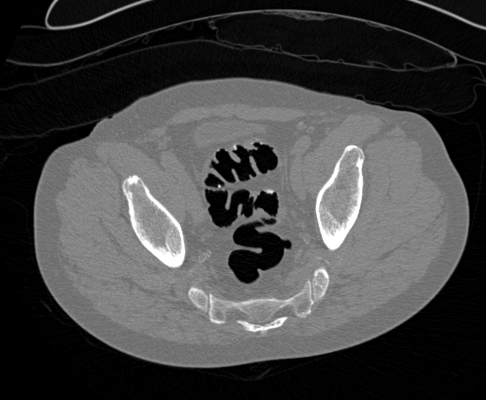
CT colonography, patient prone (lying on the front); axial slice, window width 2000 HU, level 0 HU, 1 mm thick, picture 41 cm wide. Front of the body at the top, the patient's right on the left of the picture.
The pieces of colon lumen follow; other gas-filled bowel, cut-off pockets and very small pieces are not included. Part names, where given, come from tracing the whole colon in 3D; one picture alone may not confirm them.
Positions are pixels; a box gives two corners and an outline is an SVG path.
Level: about 10 cm below the top of the iliac crests. 5 separate pieces of colon lumen.
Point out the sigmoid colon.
On the patient's right, x1=205 y1=174 x2=223 y2=186, 0.8 cm wide, filled with gas; on the patient's right, outline M206 190L213 192L226 191L224 208L227 211L230 208L232 195L238 191H247L248 198L252 197L251 214L246 216L244 213H241L244 204L239 202L236 207V217L230 224L221 226L216 224L209 212L211 204L207 200Z, 1.5 cm wide, gas only; near the midline, outline M255 143L272 148L271 151L276 157V165L273 168H268L265 172H262L254 157L250 154L248 162L255 175L249 173L247 179L241 180L236 170L232 167L230 172L234 181H229L212 165V162L215 164L219 163L216 153L222 149L227 152L234 162L240 163L241 158L233 151H236L238 146L247 152L250 150L256 151L259 147Z, 1.6 cm wide, gas-filled; some tagged residue lies along the wall; near the midline, outline M257 222L261 224L253 228L258 233H271L283 241H288L290 246L282 249V255L277 263L265 269L258 267L257 277L245 282L238 278L229 265L230 255L239 250L260 254L263 249L260 246L236 243L233 236L239 227Z, 2.1 cm wide, no fluid; near the midline, outline M262 191L265 194L269 195L275 193L277 207L274 215L270 214L260 206L255 207L254 203Z, 1.4 cm wide, gas, with bright residue at its wall.
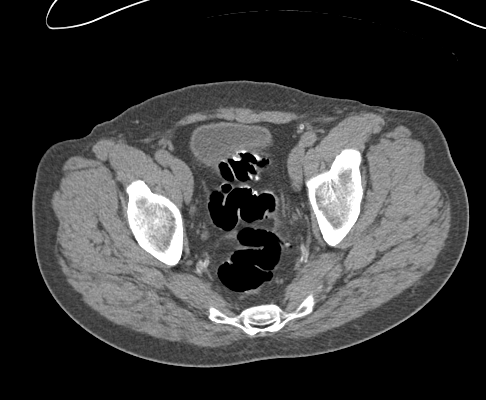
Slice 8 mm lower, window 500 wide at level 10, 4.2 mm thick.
The open lumen of the colon shows in 4 places.
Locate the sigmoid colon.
Near the midline, outline M236 189L247 191L250 189V195H254L256 198L261 195H269L272 197L273 204L272 207L270 205L263 210L261 217L256 216L250 220L242 217V208L238 206L235 209L236 220L234 225L230 228H223L214 221L210 203L216 193L221 198L220 206L224 207L229 194Z, 1.8 cm wide, no fluid; sigmoid colon near the rectum, near the midline, outline M245 230L263 231L273 235L278 246L277 256L270 268H264L252 262L251 265L254 268L270 275L254 287L236 289L223 281L219 274L220 268L223 270L226 267L225 263L229 266L233 265L235 263L233 257L237 252L251 250L260 252L266 247L264 243H243L239 236Z, 2.3 cm wide, gas-filled, no fluid; on the patient's right, x1=220 y1=163 x2=232 y2=179, 0.7 cm wide, gas-filled, no fluid; near the midline, outline M230 161L236 163L245 162L253 169L252 171H250L246 168V177L241 179L237 177Z, 1.0 cm wide, gas, with bright residue at its wall.
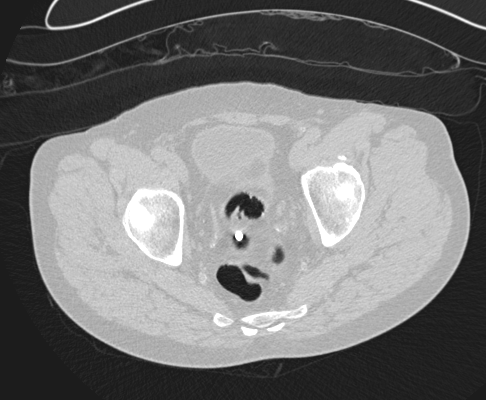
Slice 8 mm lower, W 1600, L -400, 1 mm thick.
The open lumen of the colon shows in 3 places.
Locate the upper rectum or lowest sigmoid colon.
Near the midline, outline M225 265L228 267H237L248 285L255 284L259 286L260 291L254 299L249 300L242 298L221 284L218 280L217 273L219 269Z, 1.9 cm wide, gas-filled, no fluid; sigmoid colon near the rectum, near the midline, x1=245 y1=266 x2=259 y2=275, 0.6 cm wide, filled with gas.
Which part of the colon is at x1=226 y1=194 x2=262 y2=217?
Sigmoid colon, 1.3 cm wide, gas-filled, no fluid.